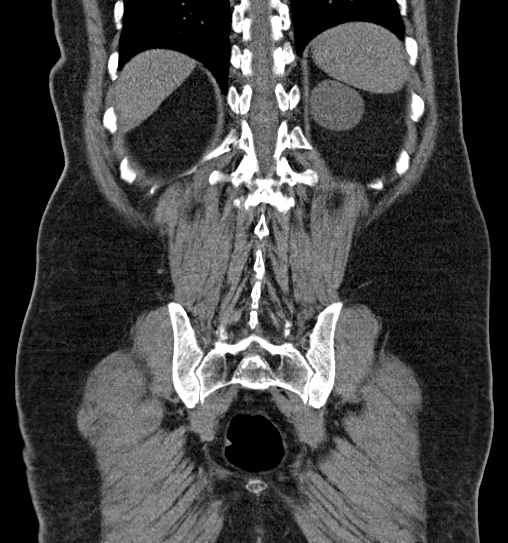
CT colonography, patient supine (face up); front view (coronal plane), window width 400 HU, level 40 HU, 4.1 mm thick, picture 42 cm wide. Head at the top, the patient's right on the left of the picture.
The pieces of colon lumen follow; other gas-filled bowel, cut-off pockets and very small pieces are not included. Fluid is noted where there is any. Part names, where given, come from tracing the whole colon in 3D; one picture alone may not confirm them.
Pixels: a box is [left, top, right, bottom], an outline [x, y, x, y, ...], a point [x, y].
The open lumen of the colon shows in one place.
1. Rectum, near the midline: [228, 419, 281, 469]; 3.6 cm wide.